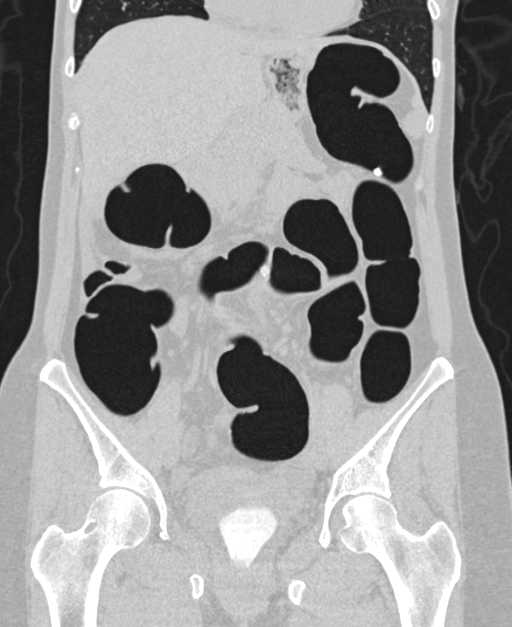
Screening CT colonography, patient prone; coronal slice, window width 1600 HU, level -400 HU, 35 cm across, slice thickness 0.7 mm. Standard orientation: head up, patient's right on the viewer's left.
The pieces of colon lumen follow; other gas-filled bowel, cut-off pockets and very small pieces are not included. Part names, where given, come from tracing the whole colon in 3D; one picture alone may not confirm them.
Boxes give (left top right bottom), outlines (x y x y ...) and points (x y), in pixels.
11 separate pieces of colon lumen.
| Part | Side | Place | Width | Content |
| --- | --- | --- | --- | --- |
| ascending colon | on the patient's right | (75 285 172 414) | 5.0 cm | filled with gas |
| transverse colon running into the right colic (hepatic) flexure | on the patient's right | (105 165 209 247) | 3.9 cm | filled with gas |
| sigmoid colon | near the midline | outline (247 242 257 242 265 248 264 260 249 279 240 286 218 290 208 295 201 287 205 268 218 257 227 260 233 249) | 2.1 cm | no fluid |
| sigmoid colon near the rectum | near the midline | (217 337 308 460) | 3.9 cm | filled with gas |
| rectum | near the midline | outline (264 501 268 503 268 509 280 524 261 547 258 556 243 568 227 550 217 525 226 517 227 510 257 505) | 3.2 cm | filled with fluid, tagged (410 HU) |
| sigmoid colon | near the midline | (271 248 319 291) | 2.4 cm | gas only |
| sigmoid colon | on the patient's left | (284 200 357 274) | 3.6 cm | gas-filled, no fluid |
| descending colon running into the splenic flexure | on the patient's left | (307 43 412 181) | 4.0 cm | gas-filled; some tagged residue lies along the wall |
| sigmoid colon | on the patient's left | (308 282 364 360) | 3.2 cm | gas-filled, no fluid |
| transverse colon | on the patient's left | (353 181 419 327) | 3.5 cm | gas-filled, no fluid |
| sigmoid-descending junction | on the patient's left | (361 331 409 401) | 3.4 cm | filled with gas |